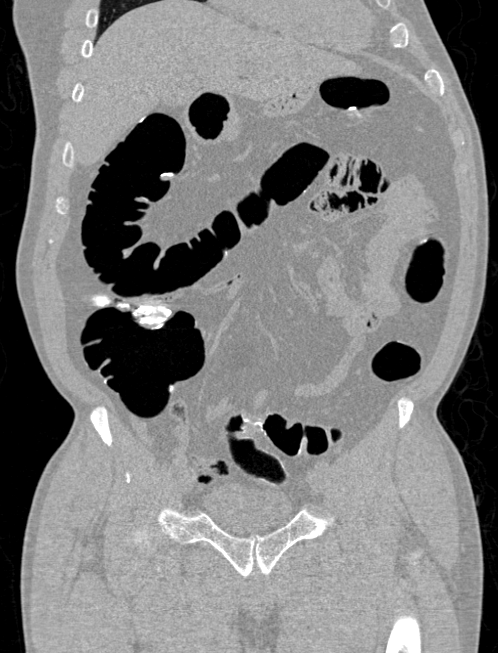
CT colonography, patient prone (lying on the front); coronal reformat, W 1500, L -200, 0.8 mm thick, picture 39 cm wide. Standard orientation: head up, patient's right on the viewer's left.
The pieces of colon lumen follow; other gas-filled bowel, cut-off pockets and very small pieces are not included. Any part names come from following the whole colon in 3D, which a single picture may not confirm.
In pixels: boxes by their left, top, right and bottom edges, outlines as x,y pairs in turn, points as (x, y).
The open lumen of the colon shows in 11 places.
1. Cecum, on the patient's right: (l=81, t=303, r=203, b=417); 5.2 cm wide; 10% of it is fluid, tagged (740 HU), fluid at (l=118, t=303, r=170, b=323).
2. Transverse colon near the hepatic flexure, on the patient's right: outline (153,114,178,124,183,162,177,172,159,175,169,182,159,199,133,199,147,206,136,209,143,213,139,218,122,222,141,233,120,251,121,258,155,244,156,270,171,247,185,243,191,250,190,241,200,242,204,229,215,236,214,220,224,211,234,217,239,239,190,285,123,296,89,265,82,223,93,204,92,184,100,168,110,165,105,159); 4.3 cm wide; gas, with bright residue at its wall.
3. Ascending colon near the cecum, on the patient's right: (l=92, t=295, r=111, b=306); 0.9 cm wide; filled with fluid, tagged bright, near 770 HU.
4. Sigmoid colon, near the midline: (l=228, t=417, r=241, b=431); 0.8 cm wide; gas-filled; some tagged residue lies along the wall.
5. Sigmoid colon, near the midline: outline (243,437,252,438,253,444,257,449,274,456,278,460,284,473,283,480,270,482,258,479,239,466,232,452,231,439); 2.1 cm wide; almost all gas.
6. Transverse colon, on the patient's left: outline (300,143,324,150,328,155,327,160,295,198,285,204,278,204,270,198,266,202,266,216,258,224,253,222,248,226,239,214,238,205,251,193,259,197,266,171,287,150); 3.0 cm wide; no fluid.
7. Sigmoid colon, near the midline: outline (274,415,279,416,285,421,284,428,286,430,295,424,300,424,302,434,298,448,294,454,289,454,277,446,263,426,260,425,259,423,263,424,269,416); 1.7 cm wide; gas, with bright residue at its wall.
8. Sigmoid colon, on the patient's left: (l=305, t=427, r=327, b=453); 1.5 cm wide; gas only.
9. Left colic (splenic) flexure, on the patient's left: (l=320, t=77, r=388, b=107); 2.3 cm wide; gas-filled; some tagged residue lies along the wall.
10. Junction of the sigmoid and descending colon, on the patient's left: (l=372, t=342, r=419, b=380); 2.8 cm wide; filled with gas.
11. Descending colon, on the patient's left: (l=406, t=240, r=443, b=301); 2.8 cm wide; gas-filled, no fluid.